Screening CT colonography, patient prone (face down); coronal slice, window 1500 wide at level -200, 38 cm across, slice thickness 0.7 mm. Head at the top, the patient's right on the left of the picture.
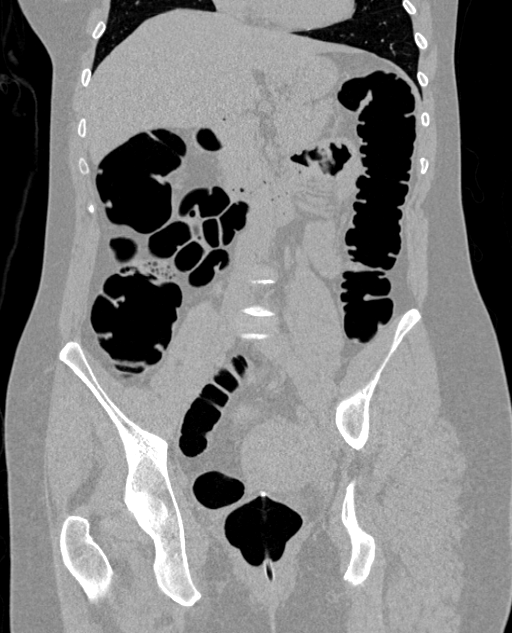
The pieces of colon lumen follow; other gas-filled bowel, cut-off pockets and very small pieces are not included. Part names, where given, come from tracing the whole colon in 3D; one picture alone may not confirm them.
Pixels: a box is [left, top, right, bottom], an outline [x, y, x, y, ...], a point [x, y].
The open lumen of the colon shows in 9 places.
Cecum near the ascending colon, on the patient's right, at [91, 272, 181, 363]: 4.0 cm wide, gas-filled, no fluid. Transverse colon near the right colic (hepatic) flexure, on the patient's right, at [96, 129, 185, 232]: 3.9 cm wide, gas-filled, no fluid. Sigmoid colon, on the patient's right, at outline [209, 384, 220, 390, 227, 398, 223, 406, 210, 399, 204, 399, 219, 412, 219, 416, 211, 428, 202, 435, 206, 441, 205, 447, 195, 455, 186, 455, 180, 447, 184, 419, 192, 403, 201, 397, 203, 388]: 2.1 cm wide, gas-filled, no fluid. Sigmoid colon, on the patient's right, at [193, 471, 243, 508]: 2.5 cm wide, filled with gas. Sigmoid colon, near the midline, at outline [222, 371, 228, 372, 236, 381, 237, 384, 233, 389, 229, 390, 215, 381, 215, 377, 218, 376]: 1.1 cm wide, gas-filled, no fluid. Rectum, near the midline, at outline [257, 497, 262, 501, 262, 508, 266, 497, 298, 514, 301, 523, 284, 542, 278, 559, 273, 560, 265, 548, 263, 559, 256, 565, 248, 562, 241, 550, 231, 544, 226, 536, 225, 524, 233, 511]: 3.5 cm wide, gas only. Sigmoid colon, near the midline, at [233, 356, 246, 373]: 0.6 cm wide, filled with gas. Descending colon running into the left colic (splenic) flexure, on the patient's left, at outline [376, 71, 404, 81, 414, 101, 403, 114, 413, 115, 415, 135, 408, 179, 398, 181, 407, 191, 396, 206, 400, 242, 396, 253, 386, 254, 395, 259, 389, 269, 354, 261, 348, 251, 357, 247, 345, 238, 356, 227, 354, 203, 367, 202, 356, 196, 358, 178, 371, 177, 362, 161, 367, 155, 360, 151, 368, 142, 357, 126, 365, 124, 359, 115, 373, 95, 368, 89, 353, 110, 338, 93, 345, 82]: 3.5 cm wide, filled with gas. Descending colon near the sigmoid colon, on the patient's left, at [341, 272, 392, 341]: 2.4 cm wide, gas only.